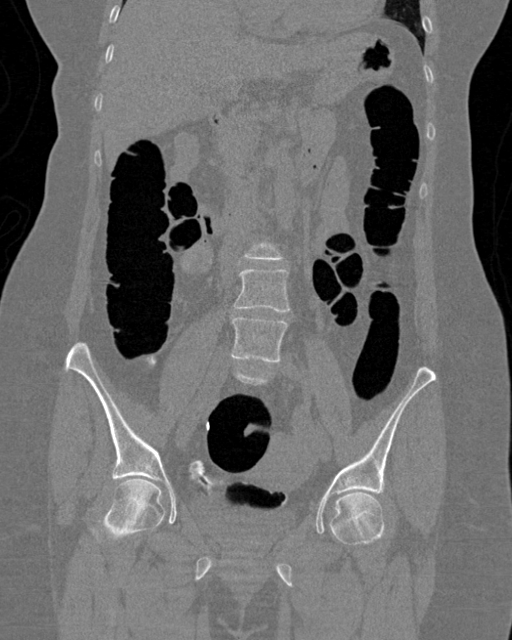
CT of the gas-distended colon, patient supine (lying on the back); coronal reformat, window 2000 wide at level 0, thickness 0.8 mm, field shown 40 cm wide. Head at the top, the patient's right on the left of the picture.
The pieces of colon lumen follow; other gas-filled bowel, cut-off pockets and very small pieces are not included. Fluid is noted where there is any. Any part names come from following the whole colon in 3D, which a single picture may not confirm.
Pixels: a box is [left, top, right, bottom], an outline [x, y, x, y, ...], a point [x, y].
Colon lumen: 4 pieces.
Ascending colon near the right colic (hepatic) flexure, on the patient's right, at [106, 140, 173, 357]: 4.8 cm wide, almost all gas. Sigmoid colon near the rectum, near the midline, at [208, 395, 270, 471]: 3.1 cm wide, gas, with bright residue at its wall. Descending colon near the sigmoid colon, on the patient's left, at [353, 291, 398, 398]: 2.8 cm wide. Descending colon running into the splenic flexure, on the patient's left, at [364, 86, 418, 245]: 3.4 cm wide.